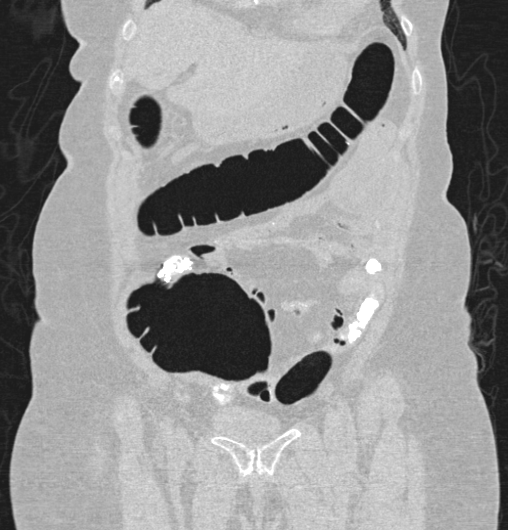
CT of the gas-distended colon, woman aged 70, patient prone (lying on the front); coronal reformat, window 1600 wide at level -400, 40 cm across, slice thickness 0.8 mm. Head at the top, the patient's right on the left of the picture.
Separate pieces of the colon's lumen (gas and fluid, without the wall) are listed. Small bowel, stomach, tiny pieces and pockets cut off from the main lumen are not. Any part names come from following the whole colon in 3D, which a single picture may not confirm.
Positions are pixels; a box gives two corners and an outline is an SVG path.
The open lumen of the colon shows in 6 places.
Cecum near the ascending colon, on the patient's right, at x1=127 y1=256 x2=270 y2=380: 7.5 cm wide, about 5% fluid, tagged bright, near 1280 HU, fluid at x1=156 y1=256 x2=192 y2=277. Transverse colon near the hepatic flexure, on the patient's right, at x1=130 y1=97 x2=160 y2=145: 2.1 cm wide, no fluid. Transverse colon, across the midline, at outline M324 123L344 138L346 147L337 152L333 164L326 163L325 174L295 199L248 215L242 210L229 219H220L215 212V221L206 224H198L192 215L193 224L186 225L178 213L181 227L171 233H160L154 221L152 234L140 228L138 214L147 198L202 166L218 168L235 156L247 160L254 150L273 151L294 139H300L326 163L308 136L315 132L330 145L318 129Z: 4.4 cm wide, filled with gas. Sigmoid colon, on the patient's left, at outline M316 352H324L330 358L329 367L323 378L310 393L299 399L290 403L280 401L276 396L277 384L297 363Z: 2.4 cm wide, gas-filled, no fluid. Transverse colon near the splenic flexure, on the patient's left, at outline M338 107L344 108L361 124L362 127L360 131L354 137L348 136L331 120L333 113Z: 1.4 cm wide, gas only. Splenic flexure running into the transverse colon, on the patient's left, at x1=344 y1=43 x2=393 y2=120: 3.1 cm wide, filled with gas.